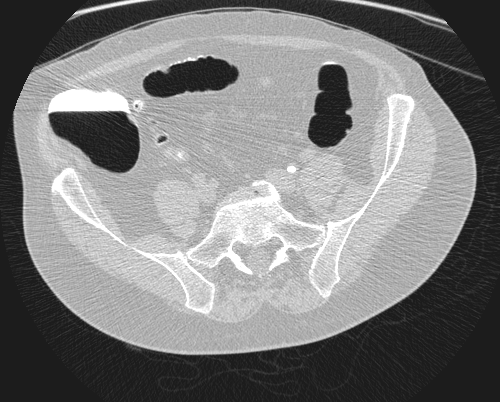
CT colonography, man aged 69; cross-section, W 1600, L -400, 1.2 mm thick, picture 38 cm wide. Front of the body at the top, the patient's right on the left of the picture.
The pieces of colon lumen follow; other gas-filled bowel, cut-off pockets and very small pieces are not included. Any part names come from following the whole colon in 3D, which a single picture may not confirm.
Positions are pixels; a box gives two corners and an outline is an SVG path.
Patient prone (face down): fluid settles along the front wall.
Height: about 5 cm below the top of the iliac crests. 3 separate pieces of colon lumen.
Cecum near the ascending colon, on the patient's right, at x1=49 y1=90 x2=138 y2=171: 4.6 cm wide, about 30% fluid, tagged (1260 HU), up to 19 mm deep, fluid at x1=49 y1=90 x2=128 y2=114. Sigmoid colon, on the patient's right, at outline M207 57L222 60L233 66L237 72L236 78L220 89L192 91L186 89L166 96L153 95L146 91L144 80L150 74L157 71L167 74L173 65Z: 2.3 cm wide, gas-filled; some tagged residue lies along the wall. Sigmoid colon, on the patient's left, at x1=308 y1=62 x2=351 y2=146: 2.7 cm wide, gas only.